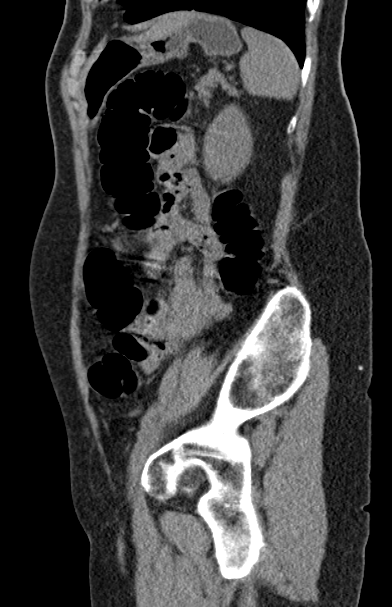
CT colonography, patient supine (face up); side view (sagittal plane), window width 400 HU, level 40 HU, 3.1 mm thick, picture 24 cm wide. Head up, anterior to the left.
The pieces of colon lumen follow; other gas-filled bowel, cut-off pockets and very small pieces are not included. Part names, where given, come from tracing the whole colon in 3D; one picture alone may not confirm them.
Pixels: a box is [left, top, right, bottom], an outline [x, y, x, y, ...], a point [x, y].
The plane lies 7 cm left of the midline. 4 separate pieces of colon lumen.
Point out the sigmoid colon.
Outline [109, 355, 123, 357, 129, 365, 129, 370, 133, 379, 133, 383, 128, 387, 126, 376, 122, 375, 117, 382, 119, 392, 114, 396, 106, 395, 98, 390, 93, 386, 90, 379, 90, 371, 97, 364, 103, 368, 106, 365, 105, 357], 1.5 cm wide, gas-filled, no fluid.
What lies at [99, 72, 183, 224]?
Left colic (splenic) flexure running into the transverse colon, 2.6 cm wide, no fluid.
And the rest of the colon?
Transverse colon, outline [98, 250, 109, 252, 112, 256, 111, 262, 116, 263, 130, 280, 131, 290, 139, 292, 139, 309, 120, 328, 113, 328, 103, 322, 98, 312, 104, 307, 100, 304, 94, 305, 88, 296, 85, 266, 88, 257], 2.6 cm wide, gas-filled, no fluid.
Descending colon near the sigmoid colon, outline [227, 192, 239, 193, 239, 199, 230, 205, 245, 206, 253, 224, 248, 230, 250, 233, 257, 232, 261, 241, 258, 247, 261, 254, 251, 260, 255, 264, 256, 272, 251, 287, 246, 292, 227, 286, 222, 276, 224, 261, 239, 258, 236, 251, 228, 250, 232, 242, 222, 240, 228, 233, 225, 230, 216, 230, 216, 225, 220, 222, 214, 217, 216, 202], 1.9 cm wide, filled with gas.